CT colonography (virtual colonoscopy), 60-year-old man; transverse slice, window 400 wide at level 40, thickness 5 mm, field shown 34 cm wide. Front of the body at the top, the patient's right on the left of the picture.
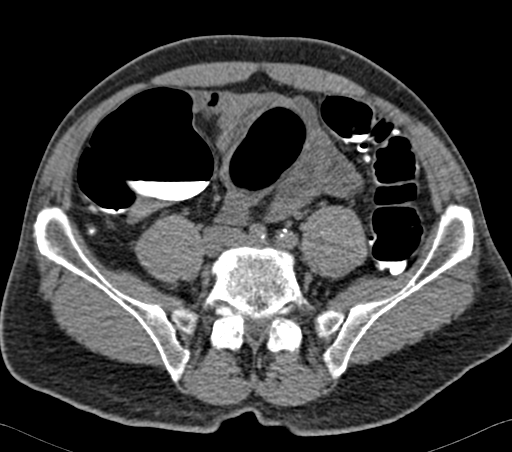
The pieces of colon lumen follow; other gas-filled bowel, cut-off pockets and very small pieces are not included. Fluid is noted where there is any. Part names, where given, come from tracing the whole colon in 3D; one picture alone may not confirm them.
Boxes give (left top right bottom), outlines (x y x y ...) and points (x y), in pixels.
Patient supine (lying on the back): fluid settles along the back wall.
Level: about 3 cm below the top of the iliac crests. The open lumen of the colon shows in 8 places.
1. Cecum-ascending junction, on the patient's right: outline (86 152 89 152 107 168 130 194 130 200 122 207 122 210 116 212 104 210 103 205 83 190 79 176 81 161); 2.1 cm wide; fluid fills about 5%, tagged bright, near 450 HU, up to 4 mm deep, fluid at (104 207 122 212).
2. Cecum, on the patient's right: (92 89 211 199); 5.5 cm wide; fluid fills about 15%, tagged bright, near 870 HU, up to 14 mm deep, fluid at (133 178 207 199).
3. Sigmoid colon, near the midline: (232 110 302 187); 3.4 cm wide.
4. Sigmoid colon, on the patient's left: (322 98 370 135); 2.0 cm wide; gas-filled; some tagged residue lies along the wall.
5. Sigmoid colon, on the patient's left: (374 124 390 140); 0.5 cm wide.
6. Junction of the sigmoid and descending colon, on the patient's left: (374 209 421 274); 2.3 cm wide; about 15% fluid, tagged bright, near 740 HU, up to 11 mm deep, fluid at (376 258 405 274).
7. Junction of the sigmoid and descending colon, on the patient's left: (375 138 413 181); 2.1 cm wide.
8. Junction of the sigmoid and descending colon, on the patient's left: (376 185 414 203); 1.0 cm wide.